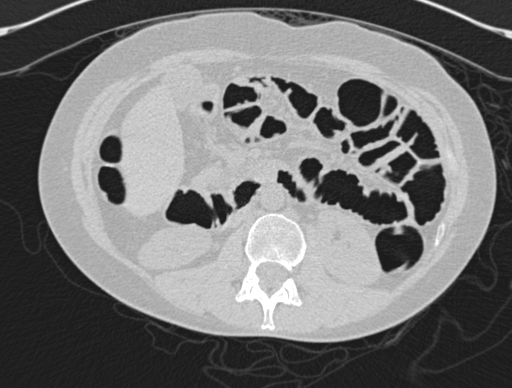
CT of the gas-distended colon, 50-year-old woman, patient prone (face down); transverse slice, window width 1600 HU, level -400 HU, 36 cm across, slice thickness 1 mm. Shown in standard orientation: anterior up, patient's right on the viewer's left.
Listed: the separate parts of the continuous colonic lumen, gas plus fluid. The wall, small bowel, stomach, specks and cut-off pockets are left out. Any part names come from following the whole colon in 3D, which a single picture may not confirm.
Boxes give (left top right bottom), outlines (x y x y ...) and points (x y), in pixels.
Height: about 8 cm above the top of the iliac crests. The open lumen of the colon shows in 5 places.
1. Right colic (hepatic) flexure, on the patient's right: (99 167 124 203); 1.5 cm wide; filled with gas.
2. Right colic (hepatic) flexure, on the patient's right: (100 136 120 161); 1.4 cm wide; filled with gas.
3. Transverse colon, on the patient's left: (338 80 381 125); 2.9 cm wide; no fluid.
4. Descending colon, on the patient's left: (376 226 422 271); 2.2 cm wide; filled with gas.
5. Transverse colon, on the patient's left: (384 96 396 114); 0.7 cm wide; gas only.
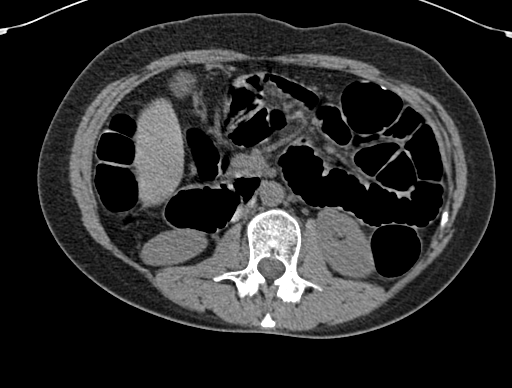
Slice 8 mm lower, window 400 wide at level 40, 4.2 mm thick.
5 separate pieces of colon lumen.
1. Right colic (hepatic) flexure, on the patient's right: (96 165 135 210); 2.5 cm wide; gas only.
2. Right colic (hepatic) flexure, on the patient's right: (98 134 132 162); 1.8 cm wide; gas-filled, no fluid.
3. Right colic (hepatic) flexure, on the patient's right: (112 116 133 133); 1.1 cm wide; gas only.
4. Transverse colon, on the patient's left: (344 85 400 132); 2.9 cm wide; no fluid.
5. Descending colon, on the patient's left: (372 226 418 275); 3.1 cm wide; filled with gas.
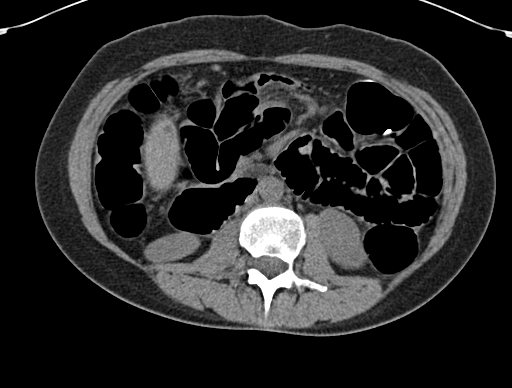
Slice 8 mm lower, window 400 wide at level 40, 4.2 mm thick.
Colon lumen: 5 pieces.
1. Right colic (hepatic) flexure, on the patient's right: (96 115 141 206); 2.8 cm wide; no fluid.
2. Right colic (hepatic) flexure running into the ascending colon, on the patient's right: (112 206 143 234); 1.9 cm wide; gas-filled, no fluid.
3. Transverse colon near the right colic (hepatic) flexure, on the patient's right: (131 86 156 110); 1.5 cm wide; gas-filled, no fluid.
4. Transverse colon, on the patient's left: (348 83 411 132); 3.2 cm wide; gas, with bright residue at its wall.
5. Descending colon, on the patient's left: (366 227 415 271); 2.8 cm wide; gas only.